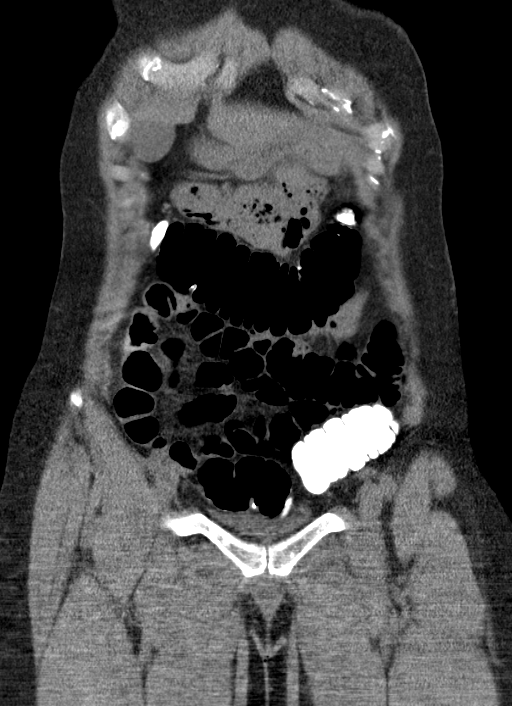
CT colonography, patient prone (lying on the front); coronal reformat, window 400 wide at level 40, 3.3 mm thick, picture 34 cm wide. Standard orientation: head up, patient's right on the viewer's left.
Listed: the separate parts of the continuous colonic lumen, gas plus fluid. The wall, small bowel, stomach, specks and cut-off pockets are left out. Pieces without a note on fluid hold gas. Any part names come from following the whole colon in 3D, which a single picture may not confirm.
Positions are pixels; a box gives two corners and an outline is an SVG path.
The open lumen of the colon shows in 4 places.
1. Transverse colon, across the midline: outline M176 223L180 249L187 227L195 224L214 234L213 243L229 235L234 250L245 248L246 266L253 255H268L277 274L286 266L289 278L293 268L299 284L304 252L323 259L312 243L332 233L357 252L350 292L322 323L310 317L303 331L285 325L275 333L271 323L258 329L254 321L246 326L244 315L235 323L231 312L221 315V304L212 310L205 299H195L197 282L181 289L164 275L162 246Z; 3.5 cm wide; gas, with bright residue at its wall.
2. Sigmoid colon, near the midline: x1=202 y1=457 x2=288 y2=514; 2.4 cm wide; gas-filled; some tagged residue lies along the wall.
3. Sigmoid colon, on the patient's left: outline M376 405L390 412L396 426L387 448L374 456L368 455L360 465L349 466L344 472L327 466L325 470L332 474L328 486L318 493L309 490L294 464V447L316 432H326L328 423L334 419L342 422L355 408Z; 3.2 cm wide; fluid-filled, almost no gas, tagged bright, near 830 HU.
4. Transverse colon, on the patient's left: x1=336 y1=226 x2=357 y2=240; 0.6 cm wide.